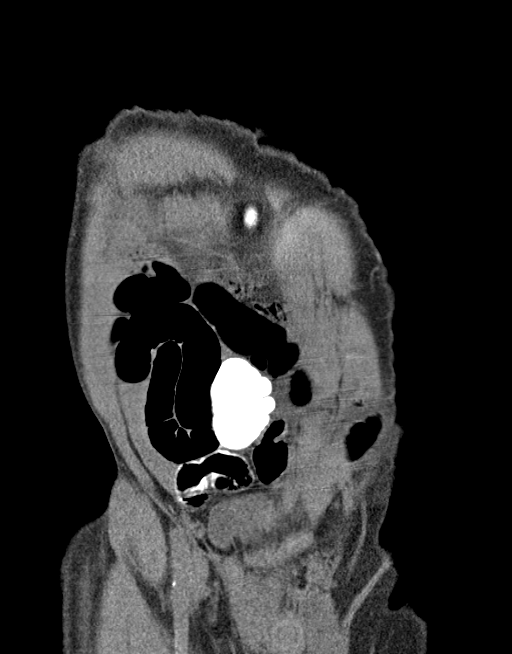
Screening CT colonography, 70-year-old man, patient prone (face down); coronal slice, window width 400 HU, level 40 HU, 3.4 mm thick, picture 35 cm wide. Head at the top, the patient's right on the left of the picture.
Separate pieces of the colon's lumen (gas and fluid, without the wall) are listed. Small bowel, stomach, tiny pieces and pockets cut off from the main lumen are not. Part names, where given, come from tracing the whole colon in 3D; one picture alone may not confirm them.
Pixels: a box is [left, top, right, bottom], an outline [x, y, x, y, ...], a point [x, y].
Colon lumen: one piece.
| Part | Side | Place | Width | Content |
| --- | --- | --- | --- | --- |
| cecum | near the midline | [212, 358, 270, 447] | 3.6 cm | fluid-filled, almost no gas, tagged bright, near 880 HU |